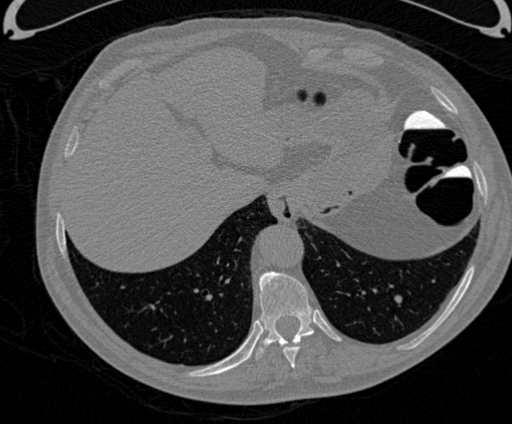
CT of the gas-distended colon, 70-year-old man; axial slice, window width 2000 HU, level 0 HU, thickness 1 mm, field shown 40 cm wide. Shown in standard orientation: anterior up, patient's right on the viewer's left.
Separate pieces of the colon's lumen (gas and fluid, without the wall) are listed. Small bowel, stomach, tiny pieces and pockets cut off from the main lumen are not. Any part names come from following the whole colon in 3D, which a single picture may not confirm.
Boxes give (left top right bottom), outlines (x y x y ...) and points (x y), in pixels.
The fluid lies against the anterior wall of the bowel, so the patient is prone (lying on the front).
Level: about 19 cm above the top of the iliac crests. 2 separate pieces of colon lumen.
Left colic (splenic) flexure running into the transverse colon, on the patient's left, at outline (416 111 426 111 439 119 453 133 450 138 452 142 458 139 462 141 466 157 451 165 437 165 434 168 441 171 411 191 405 183 409 168 431 166 434 159 427 155 423 160 412 161 416 148 412 141 406 148 406 156 399 150 406 131 406 119): 2.8 cm wide, fluid fills about 20%, tagged (920 HU), up to 16 mm deep, fluid at (405 111 446 130). Left colic (splenic) flexure, on the patient's left, at (416 165 472 224): 3.3 cm wide, fluid fills about 10%, tagged bright, near 960 HU, up to 12 mm deep, fluid at (444 165 472 179).